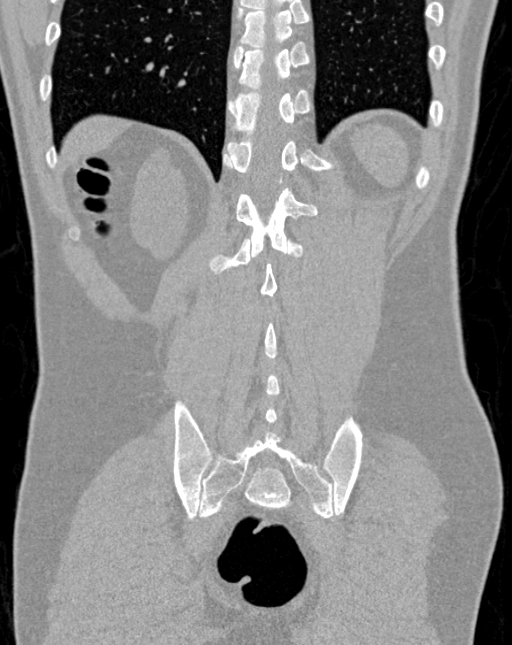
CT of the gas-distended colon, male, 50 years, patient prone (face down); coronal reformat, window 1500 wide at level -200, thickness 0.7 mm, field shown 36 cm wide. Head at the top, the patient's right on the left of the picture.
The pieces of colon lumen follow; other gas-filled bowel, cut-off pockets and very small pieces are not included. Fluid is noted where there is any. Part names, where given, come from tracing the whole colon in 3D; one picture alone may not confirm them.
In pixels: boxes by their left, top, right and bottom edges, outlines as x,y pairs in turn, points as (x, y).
4 separate pieces of colon lumen.
1. Hepatic flexure running into the ascending colon, on the patient's right: (l=77, t=169, r=108, b=194); 1.4 cm wide.
2. Ascending colon near the hepatic flexure, on the patient's right: (l=85, t=198, r=104, b=211); 0.9 cm wide.
3. Hepatic flexure, on the patient's right: (l=87, t=159, r=107, b=169); 0.7 cm wide.
4. Rectum, near the midline: (l=218, t=517, r=306, b=606); 3.9 cm wide.